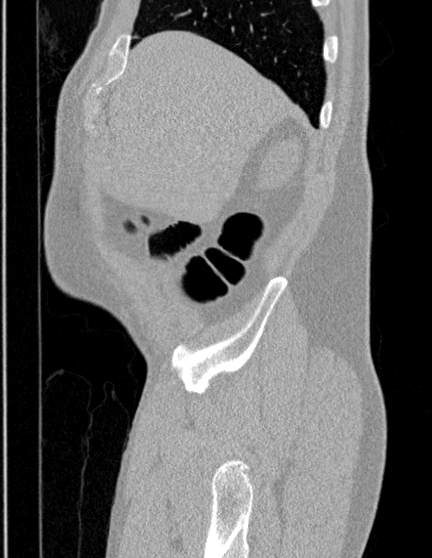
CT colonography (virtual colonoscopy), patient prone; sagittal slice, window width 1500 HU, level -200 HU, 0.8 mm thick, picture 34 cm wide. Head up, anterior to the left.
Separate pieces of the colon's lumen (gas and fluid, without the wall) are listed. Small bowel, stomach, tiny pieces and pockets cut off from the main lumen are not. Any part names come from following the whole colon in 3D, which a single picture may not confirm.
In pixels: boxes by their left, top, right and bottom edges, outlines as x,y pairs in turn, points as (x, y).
The plane lies 13 cm right of the midline. The open lumen of the colon shows in 3 places.
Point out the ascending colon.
Outline (199,256,226,286,226,292,224,294,217,295,213,299,199,301,186,292,183,282,184,275,187,273,186,266,193,257), 2.6 cm wide, gas only; outline (213,248,220,251,225,256,240,263,243,267,243,273,236,283,233,284,229,282,223,273,206,255,206,251), 1.5 cm wide, no fluid; (l=218, t=213, r=261, b=259), 2.6 cm wide, filled with gas.